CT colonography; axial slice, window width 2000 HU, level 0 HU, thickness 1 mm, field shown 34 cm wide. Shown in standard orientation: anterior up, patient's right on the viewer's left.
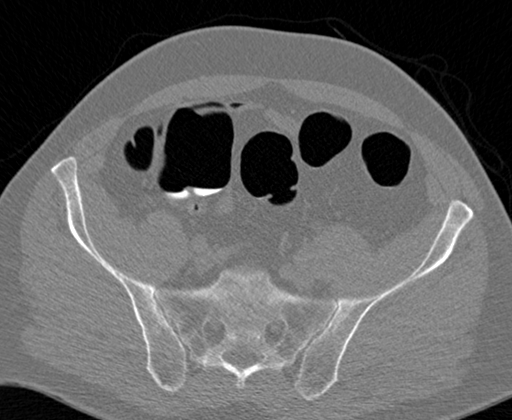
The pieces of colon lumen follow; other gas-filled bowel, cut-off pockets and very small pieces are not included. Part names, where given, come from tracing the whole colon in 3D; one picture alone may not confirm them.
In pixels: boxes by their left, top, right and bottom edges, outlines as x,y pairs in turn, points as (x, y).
Patient supine (face up): fluid settles along the posterior wall.
Level: about 6 cm below the iliac crests. 5 separate pieces of colon lumen.
1. Ascending colon near the cecum, on the patient's right: (l=125, t=128, r=152, b=168); 1.4 cm wide; no fluid.
2. Cecum, on the patient's right: (l=159, t=108, r=232, b=198); 4.3 cm wide; about 10% fluid, tagged bright, near 970 HU, up to 9 mm deep, fluid at (l=165, t=186, r=220, b=198).
3. Sigmoid colon, near the midline: (l=241, t=132, r=297, b=203); 3.3 cm wide; gas-filled, no fluid.
4. Sigmoid colon, on the patient's left: (l=299, t=113, r=350, b=166); 2.9 cm wide; filled with gas.
5. Sigmoid colon, on the patient's left: (l=362, t=133, r=409, b=185); 2.8 cm wide; filled with gas.